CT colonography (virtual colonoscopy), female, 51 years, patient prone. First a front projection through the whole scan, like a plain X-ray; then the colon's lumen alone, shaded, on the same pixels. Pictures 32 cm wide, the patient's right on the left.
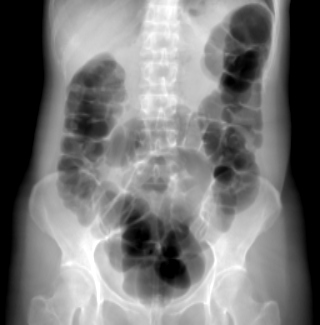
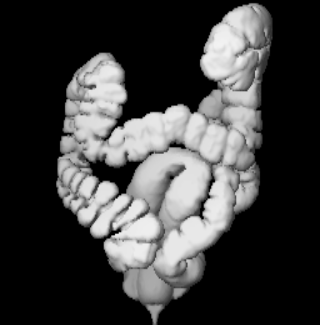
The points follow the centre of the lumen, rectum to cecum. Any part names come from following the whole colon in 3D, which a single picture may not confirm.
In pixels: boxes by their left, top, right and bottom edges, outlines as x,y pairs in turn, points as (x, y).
Rectum: (154, 317), (141, 283), (145, 249), (141, 236).
Rectosigmoid region: (141, 236), (146, 207), (155, 174).
Sigmoid colon: (155, 174), (191, 162), (191, 191), (176, 223), (187, 249), (189, 272), (169, 260), (196, 237), (219, 209), (224, 174).
Junction of the sigmoid and descending colon: (224, 174), (231, 200), (247, 178), (242, 164).
Descending colon: (242, 164), (220, 146), (218, 107), (237, 76), (254, 41).
Splenic flexure: (254, 41), (256, 22), (237, 31).
Transverse colon: (237, 31), (217, 60), (246, 64), (249, 78), (242, 116), (237, 150), (207, 135), (169, 128), (133, 144), (96, 147), (99, 110).
Hepatic flexure: (99, 110), (102, 75), (84, 95).
Ascending colon: (84, 95), (81, 132), (72, 169), (80, 190).
Cecum-ascending junction: (80, 190), (108, 214).
Cecum: (108, 214), (136, 236), (133, 246).
Centerline length 156 cm. It holds 1,330 mL of gas and 60 mL of fluid. Most fluid lies in the transverse colon (30 mL). Widest in the rectum, 3.9 cm. Above the top of the iliac crests, the splenic flexure rises 15 cm and the hepatic flexure 9 cm.